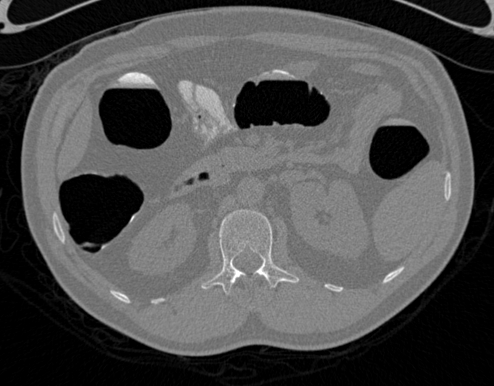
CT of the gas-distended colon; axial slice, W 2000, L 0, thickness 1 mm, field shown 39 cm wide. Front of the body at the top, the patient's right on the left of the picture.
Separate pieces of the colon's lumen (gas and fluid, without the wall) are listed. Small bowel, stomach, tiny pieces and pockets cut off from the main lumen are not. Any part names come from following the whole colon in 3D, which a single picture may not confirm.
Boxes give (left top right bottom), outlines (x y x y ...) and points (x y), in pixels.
Position: prone (lying on the front), as the fluid layers on the anterior side.
The slice lies about 12 cm above the iliac crests. The open lumen of the colon shows in 4 places.
1. Ascending colon near the hepatic flexure, on the patient's right: (60 175 142 243); 4.9 cm wide; gas-filled; some tagged residue lies along the wall.
2. Transverse colon, on the patient's right: (99 73 170 148); 5.0 cm wide; fluid fills about 15%, tagged bright, near 560 HU, up to 13 mm deep, fluid at (110 73 156 89).
3. Transverse colon, near the midline: (235 69 329 127); 4.0 cm wide; about 10% fluid, about 150 HU, up to 11 mm deep, fluid at (252 69 301 82).
4. Descending colon, on the patient's left: (370 119 428 178); 3.9 cm wide; about 5% fluid, near 130 HU, up to 5 mm deep, fluid at (384 119 409 125).